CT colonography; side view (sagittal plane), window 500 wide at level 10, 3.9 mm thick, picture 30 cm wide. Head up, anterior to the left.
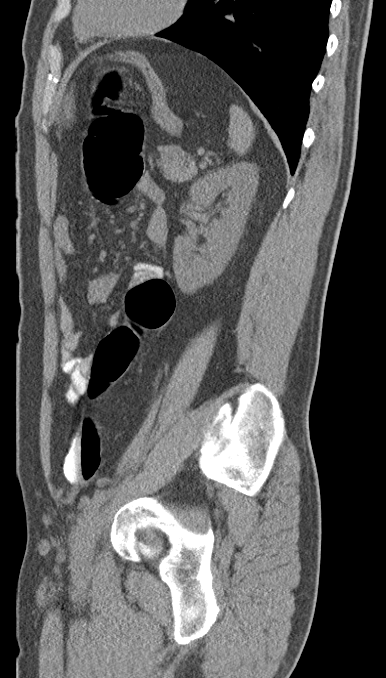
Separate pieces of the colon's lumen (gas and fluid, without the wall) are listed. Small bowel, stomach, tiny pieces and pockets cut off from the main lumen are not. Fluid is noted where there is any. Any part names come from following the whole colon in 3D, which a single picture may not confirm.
Positions are pixels; a box gives two corners and an outline is an SVG path.
Position: prone (lying on the front), as the fluid layers on the anterior side.
The plane lies 6 cm left of the midline. The open lumen of the colon shows in 4 places.
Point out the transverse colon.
x1=84 y1=113 x2=142 y2=196, 4.1 cm wide.
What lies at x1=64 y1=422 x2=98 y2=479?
Sigmoid colon, 2.5 cm wide, 50% of it is fluid, tagged bright, near 290 HU, up to 15 mm deep, fluid at x1=64 y1=432 x2=82 y2=479.
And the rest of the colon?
Sigmoid colon, outline M122 328L128 329L136 338L135 350L124 370L114 379L104 380L106 385L91 395L89 387L94 377L92 370L98 347L101 341Z, 2.6 cm wide.
Sigmoid colon, x1=126 y1=280 x2=174 y2=327, 3.2 cm wide.